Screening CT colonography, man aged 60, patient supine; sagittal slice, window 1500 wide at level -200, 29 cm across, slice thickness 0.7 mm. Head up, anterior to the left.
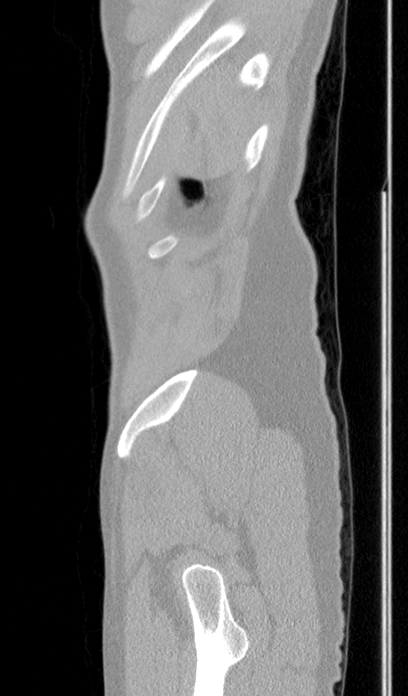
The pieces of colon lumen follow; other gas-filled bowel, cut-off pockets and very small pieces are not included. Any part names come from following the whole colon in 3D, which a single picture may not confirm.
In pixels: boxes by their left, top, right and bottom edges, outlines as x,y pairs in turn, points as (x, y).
The plane lies 13 cm right of the midline. Colon lumen: one piece.
1. Colon: (l=181, t=180, r=202, b=198); 1.1 cm wide; filled with gas.